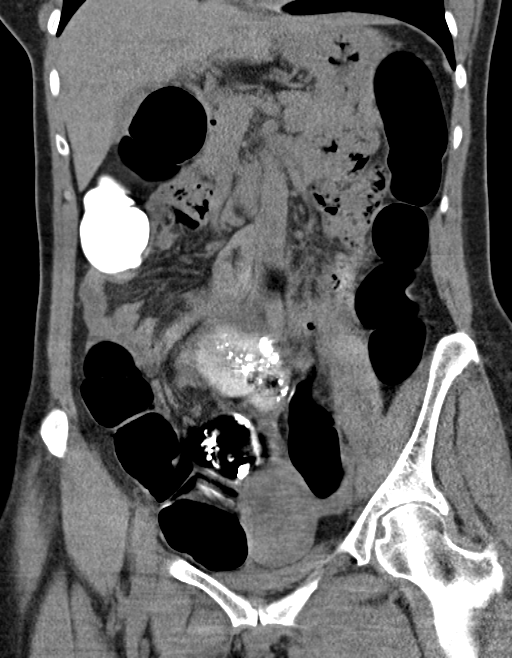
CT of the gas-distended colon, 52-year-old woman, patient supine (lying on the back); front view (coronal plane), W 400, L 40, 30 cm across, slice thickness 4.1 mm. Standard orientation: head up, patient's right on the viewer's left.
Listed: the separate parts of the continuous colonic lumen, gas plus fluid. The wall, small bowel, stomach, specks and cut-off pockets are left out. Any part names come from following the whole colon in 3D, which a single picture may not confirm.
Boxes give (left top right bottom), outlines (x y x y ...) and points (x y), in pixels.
The open lumen of the colon shows in 13 places.
1. Colonic loop, on the patient's right: (82 377 150 425); 2.4 cm wide; gas only.
2. Colonic loop, on the patient's right: (84 184 142 271); 3.3 cm wide; filled with fluid, contrast-tagged, about 940 HU.
3. Colonic loop, on the patient's right: (86 344 130 376); 1.5 cm wide; gas-filled, no fluid.
4. Colonic loop, on the patient's right: outline (149 414 158 416 166 423 177 446 161 482 168 481 183 460 188 466 186 477 162 500 157 499 138 475 126 469 117 452 119 430); 3.2 cm wide; gas-filled, no fluid.
5. Colonic loop, on the patient's right: (122 87 204 175); 4.0 cm wide; filled with gas.
6. Colonic loop, on the patient's right: (160 501 245 568); 3.1 cm wide; no fluid.
7. Colonic loop, near the midline: (196 324 280 398); 3.9 cm wide; fluid-filled, almost no gas, near 160 HU.
8. Colonic loop, near the midline: (201 415 257 489); 2.9 cm wide; both gas and fluid.
9. Colonic loop, on the patient's left: (290 408 338 495); 2.8 cm wide; gas-filled, no fluid.
10. Colonic loop, on the patient's left: (357 268 413 327); 2.7 cm wide; gas-filled, no fluid.
11. Colonic loop, on the patient's left: (370 322 423 380); 2.8 cm wide; gas only.
12. Colonic loop, on the patient's left: (374 205 426 264); 3.0 cm wide; filled with gas.
13. Colonic loop, on the patient's left: (377 56 445 204); 3.4 cm wide; filled with gas.